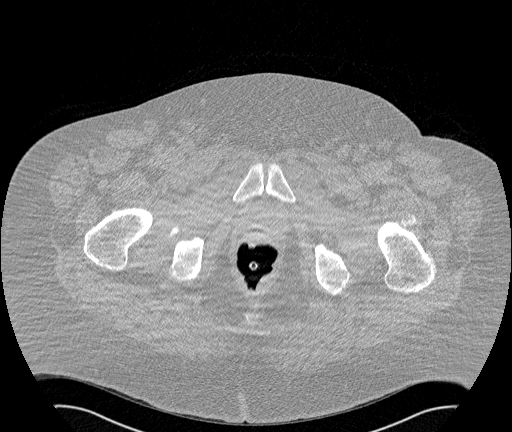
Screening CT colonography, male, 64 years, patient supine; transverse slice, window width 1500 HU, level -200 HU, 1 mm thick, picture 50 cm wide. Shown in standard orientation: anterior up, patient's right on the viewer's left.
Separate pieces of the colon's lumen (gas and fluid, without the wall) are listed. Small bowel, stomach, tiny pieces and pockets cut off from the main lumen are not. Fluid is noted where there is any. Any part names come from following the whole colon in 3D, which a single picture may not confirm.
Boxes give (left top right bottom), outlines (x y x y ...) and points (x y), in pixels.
Height: about 20 cm below the top of the iliac crests. One piece of colon lumen.
1. Rectum, near the midline: outline (246 244 249 250 252 250 255 247 268 246 276 251 276 256 270 264 271 269 260 276 254 288 252 286 248 286 245 275 241 272 237 264 239 248); 2.7 cm wide; gas, with bright residue at its wall.